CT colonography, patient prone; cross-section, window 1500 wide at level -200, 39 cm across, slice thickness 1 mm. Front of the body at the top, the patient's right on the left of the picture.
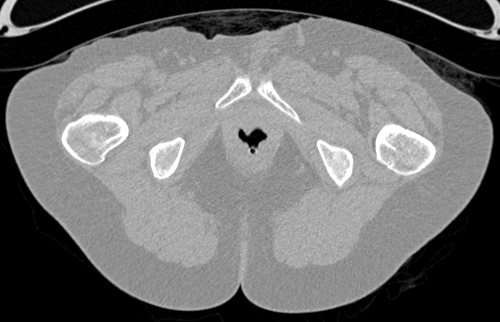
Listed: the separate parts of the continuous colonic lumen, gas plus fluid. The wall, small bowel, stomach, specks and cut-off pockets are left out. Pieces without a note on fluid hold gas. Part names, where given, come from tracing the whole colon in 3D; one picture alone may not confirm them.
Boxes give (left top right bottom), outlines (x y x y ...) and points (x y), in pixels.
Level: about 17 cm below the top of the iliac crests. The open lumen of the colon shows in one place.
Rectum, near the midline, at outline (240 130 247 137 255 130 259 130 265 135 265 137 259 140 255 146 254 144 249 145 239 136): 0.9 cm wide.